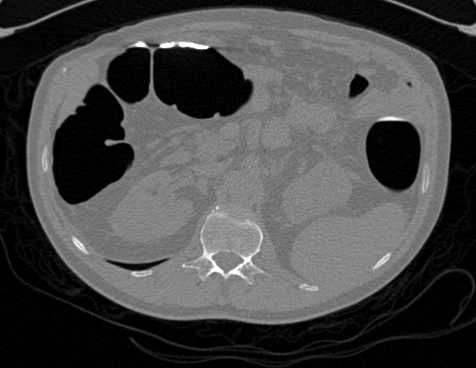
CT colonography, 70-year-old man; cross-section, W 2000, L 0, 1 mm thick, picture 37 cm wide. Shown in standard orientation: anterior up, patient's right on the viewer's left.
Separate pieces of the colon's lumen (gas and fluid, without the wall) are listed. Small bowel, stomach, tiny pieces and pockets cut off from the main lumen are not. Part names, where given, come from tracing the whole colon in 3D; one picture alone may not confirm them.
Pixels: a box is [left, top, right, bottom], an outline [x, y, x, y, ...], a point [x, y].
Position: prone (lying on the front), as the fluid layers on the front side.
Height: about 11 cm above the iliac crests. The open lumen of the colon shows in 4 places.
1. Colonic loop, on the patient's right: [53, 85, 133, 203]; 4.6 cm wide; filled with gas.
2. Colonic loop, on the patient's right: [108, 42, 149, 102]; 3.2 cm wide; fluid fills about 5%, tagged bright, near 1120 HU, up to 5 mm deep, fluid at [132, 42, 146, 48].
3. Colonic loop, on the patient's right: [154, 41, 251, 117]; 5.2 cm wide; about 5% fluid, tagged bright, near 1360 HU, up to 8 mm deep, fluid at [159, 41, 208, 50].
4. Colonic loop, on the patient's left: [366, 116, 419, 189]; 4.2 cm wide; fluid fills about 5%, tagged (680 HU), up to 5 mm deep, fluid at [378, 116, 406, 121].
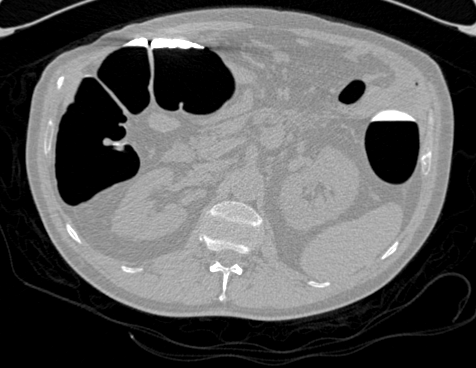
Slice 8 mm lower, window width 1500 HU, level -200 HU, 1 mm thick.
The open lumen of the colon shows in 4 places.
1. Colonic loop, on the patient's right: outline [85, 78, 93, 78, 126, 118, 117, 123, 124, 129, 124, 135, 115, 140, 105, 136, 101, 143, 119, 152, 130, 146, 139, 163, 129, 178, 70, 204, 58, 188, 56, 144, 62, 117, 75, 102]; 4.5 cm wide; no fluid.
2. Colonic loop, on the patient's right: [98, 37, 149, 113]; 3.6 cm wide; about 10% fluid, tagged (1380 HU), up to 10 mm deep, fluid at [125, 37, 148, 49].
3. Colonic loop, on the patient's right: [152, 38, 234, 113]; 4.7 cm wide; 10% of it is fluid, tagged bright, near 2010 HU, up to 10 mm deep, fluid at [152, 38, 201, 50].
4. Colonic loop, on the patient's left: [365, 110, 418, 183]; 4.2 cm wide; fluid fills about 15%, contrast-tagged, about 990 HU, up to 10 mm deep, fluid at [371, 110, 415, 122].
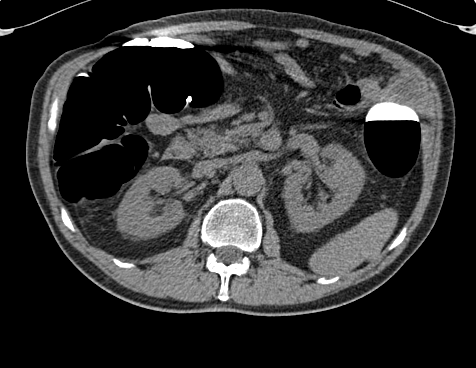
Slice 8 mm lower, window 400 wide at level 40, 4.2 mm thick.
The open lumen of the colon shows in 4 places.
1. Colonic loop, on the patient's right: outline [161, 37, 183, 40, 215, 63, 219, 78, 215, 96, 205, 103, 192, 103, 188, 94, 182, 107, 167, 112, 157, 107, 152, 86, 147, 83, 149, 107, 140, 120, 132, 122, 123, 112, 120, 117, 125, 123, 114, 123, 122, 129, 115, 136, 102, 136, 88, 147, 55, 158, 65, 104, 75, 80, 83, 77, 95, 83, 98, 74, 93, 69, 105, 56, 134, 39]; 4.5 cm wide; 5% of it is fluid, tagged (1680 HU), up to 11 mm deep, fluid at [123, 37, 192, 50].
2. Colonic loop, on the patient's right: [58, 145, 131, 199]; 3.4 cm wide; gas only.
3. Colonic loop, on the patient's right: outline [128, 136, 134, 136, 141, 139, 145, 145, 145, 154, 139, 165, 137, 164, 135, 157, 128, 147, 123, 143, 123, 140]; 1.3 cm wide; filled with gas.
4. Colonic loop, on the patient's left: [365, 103, 418, 173]; 4.2 cm wide; fluid fills about 25%, tagged (990 HU), up to 16 mm deep, fluid at [367, 103, 417, 122].